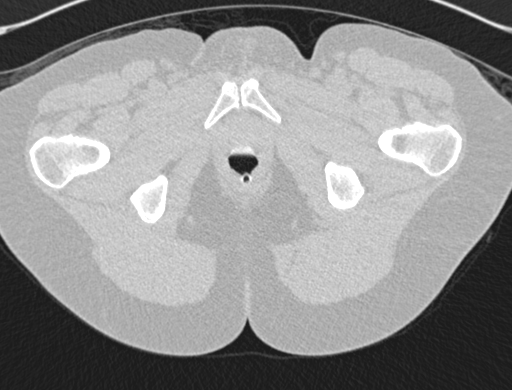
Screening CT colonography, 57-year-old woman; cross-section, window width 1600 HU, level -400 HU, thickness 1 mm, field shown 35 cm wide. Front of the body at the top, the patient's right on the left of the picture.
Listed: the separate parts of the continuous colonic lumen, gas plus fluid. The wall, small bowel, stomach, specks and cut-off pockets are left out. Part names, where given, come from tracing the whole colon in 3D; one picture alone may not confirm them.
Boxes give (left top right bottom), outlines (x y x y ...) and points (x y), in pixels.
Position: prone (lying on the front), as the fluid layers on the front side.
Level: about 16 cm below the iliac crests. Colon lumen: one piece.
1. Rectum, near the midline: (229 147 256 173); 1.7 cm wide; about 35% fluid, contrast-tagged, about 220 HU, up to 7 mm deep, fluid at (232 147 254 156).